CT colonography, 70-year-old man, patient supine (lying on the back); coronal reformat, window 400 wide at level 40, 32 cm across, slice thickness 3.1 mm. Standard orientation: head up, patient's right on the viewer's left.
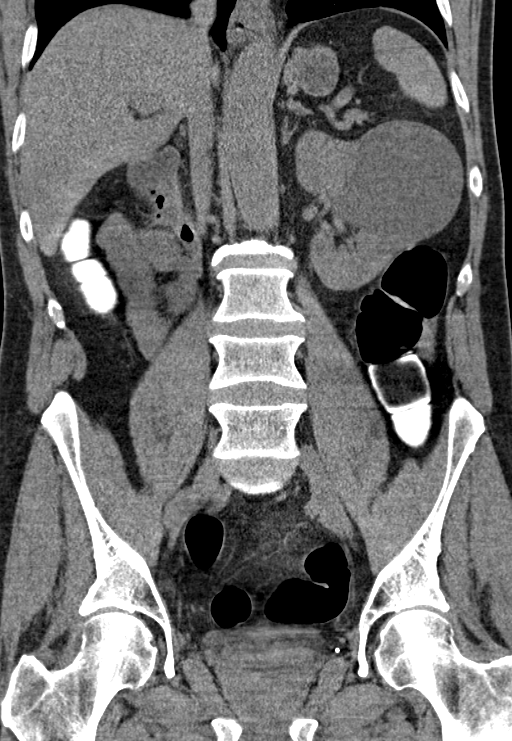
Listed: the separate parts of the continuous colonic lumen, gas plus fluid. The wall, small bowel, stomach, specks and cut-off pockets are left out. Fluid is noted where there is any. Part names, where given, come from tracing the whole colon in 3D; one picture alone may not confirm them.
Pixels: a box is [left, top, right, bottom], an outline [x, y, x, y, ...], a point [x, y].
The open lumen of the colon shows in 7 places.
Loop of colon, on the patient's right, at [63, 222, 86, 258]: 1.4 cm wide, filled with fluid, contrast-tagged, about 780 HU. Loop of colon, on the patient's right, at outline [84, 261, 95, 262, 102, 271, 103, 278, 108, 281, 112, 289, 113, 301, 104, 308, 94, 307, 89, 302, 85, 290, 82, 288, 83, 281, 78, 279, 75, 273, 74, 267, 77, 263]: 1.6 cm wide, fluid-filled, almost no gas, tagged bright, near 820 HU. Loop of colon, on the patient's right, at [186, 518, 221, 561]: 2.1 cm wide. Loop of colon, near the midline, at [212, 591, 249, 626]: 1.9 cm wide. Loop of colon, on the patient's left, at outline [331, 546, 341, 552, 345, 561, 343, 567, 348, 571, 346, 596, 339, 612, 323, 621, 282, 619, 268, 613, 269, 605, 288, 583, 308, 583, 326, 591, 331, 587, 325, 579, 314, 578, 306, 565, 314, 552]: 2.4 cm wide. Loop of colon, on the patient's left, at outline [377, 292, 419, 317, 415, 341, 391, 349, 416, 356, 428, 385, 429, 425, 417, 446, 408, 445, 397, 432, 393, 414, 374, 387, 369, 370, 373, 362, 365, 359, 360, 347, 357, 330, 363, 303]: 3.1 cm wide, part gas, part fluid. Loop of colon, on the patient's left, at [383, 252, 445, 315]: 3.1 cm wide.